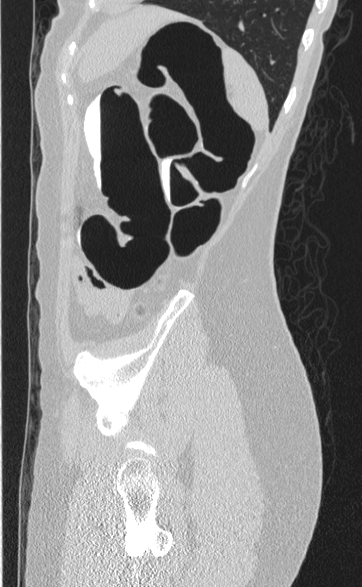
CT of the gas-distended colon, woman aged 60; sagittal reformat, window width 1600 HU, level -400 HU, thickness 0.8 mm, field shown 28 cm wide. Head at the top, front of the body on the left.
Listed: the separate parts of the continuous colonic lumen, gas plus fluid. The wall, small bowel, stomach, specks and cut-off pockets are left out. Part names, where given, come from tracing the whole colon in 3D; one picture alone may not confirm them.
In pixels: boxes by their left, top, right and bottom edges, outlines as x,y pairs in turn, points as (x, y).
Patient prone (face down): fluid settles along the front wall.
The plane lies 9 cm left of the midline. 4 separate pieces of colon lumen.
Transverse colon at outline (113,86,118,87,112,89,118,97,127,94,136,104,170,213,163,238,168,246,166,257,147,280,130,288,105,280,77,241,78,230,95,215,112,226,121,248,134,238,121,228,121,223,131,218,112,208,109,197,97,185,95,159,84,132,88,107,99,93): 4.8 cm wide, about 10% fluid, tagged (880 HU), up to 15 mm deep, fluid at (l=84, t=93, r=102, b=189) and (l=77, t=232, r=81, b=245). Descending colon running into the splenic flexure at outline (176,23,196,26,219,48,225,98,232,111,249,125,254,138,245,169,230,189,221,192,205,191,183,162,172,161,197,193,182,205,167,198,162,162,191,158,197,153,218,163,224,158,205,149,195,110,165,66,156,66,164,77,161,85,150,86,138,78,142,51,150,38): 4.2 cm wide, a little fluid, tagged bright, near 910 HU, up to 9 mm deep, fluid at (l=162, t=159, r=173, b=200). Transverse colon near the splenic flexure at (l=149, t=95, r=197, b=157): 3.4 cm wide, gas-filled, no fluid. Descending colon at (l=171, t=199, r=220, b=255): 3.0 cm wide, no fluid.